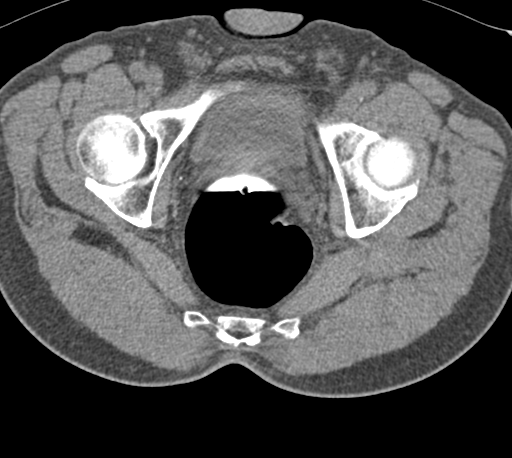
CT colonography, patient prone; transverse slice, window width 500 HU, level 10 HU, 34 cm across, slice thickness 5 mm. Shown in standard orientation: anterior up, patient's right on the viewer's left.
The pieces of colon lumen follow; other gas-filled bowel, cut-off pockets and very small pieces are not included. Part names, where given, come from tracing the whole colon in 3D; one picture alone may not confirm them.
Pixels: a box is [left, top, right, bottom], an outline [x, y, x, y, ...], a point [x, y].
Height: about 12 cm below the iliac crests. One piece of colon lumen.
| Part | Side | Place | Width | Content |
| --- | --- | --- | --- | --- |
| rectum | across the midline | [187, 193, 311, 305] | 6.0 cm | gas-filled; some tagged residue lies along the wall |